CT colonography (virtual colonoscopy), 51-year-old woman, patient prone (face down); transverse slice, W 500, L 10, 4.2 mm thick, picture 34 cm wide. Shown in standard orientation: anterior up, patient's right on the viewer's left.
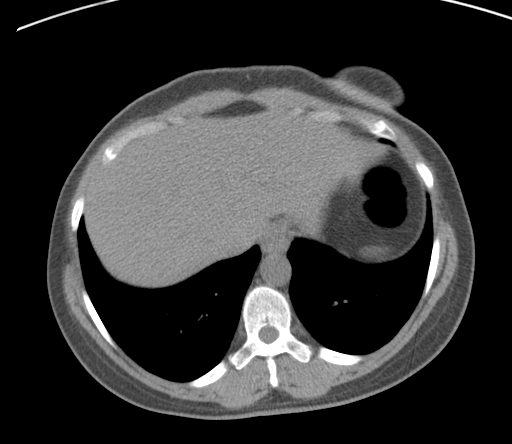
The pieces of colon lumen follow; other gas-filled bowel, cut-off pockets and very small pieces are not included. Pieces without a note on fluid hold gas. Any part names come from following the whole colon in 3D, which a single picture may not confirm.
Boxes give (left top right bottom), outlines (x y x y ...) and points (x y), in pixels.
Height: about 19 cm above the iliac crests. One piece of colon lumen.
Splenic flexure, on the patient's left, at (369 172 402 223): 1.6 cm wide.